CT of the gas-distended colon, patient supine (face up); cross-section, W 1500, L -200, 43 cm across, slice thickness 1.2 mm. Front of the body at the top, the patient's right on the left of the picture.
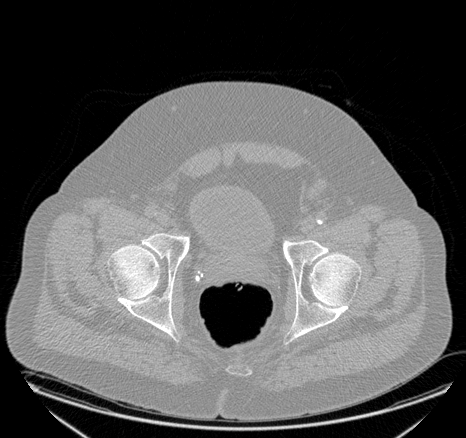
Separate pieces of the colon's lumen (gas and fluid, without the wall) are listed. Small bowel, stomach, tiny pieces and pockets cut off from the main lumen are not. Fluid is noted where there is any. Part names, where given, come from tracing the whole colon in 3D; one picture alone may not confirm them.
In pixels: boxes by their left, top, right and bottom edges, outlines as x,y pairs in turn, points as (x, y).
Level: about 16 cm below the iliac crests. The open lumen of the colon shows in one place.
1. Rectum, across the midline: (l=200, t=283, r=271, b=346); 4.8 cm wide.
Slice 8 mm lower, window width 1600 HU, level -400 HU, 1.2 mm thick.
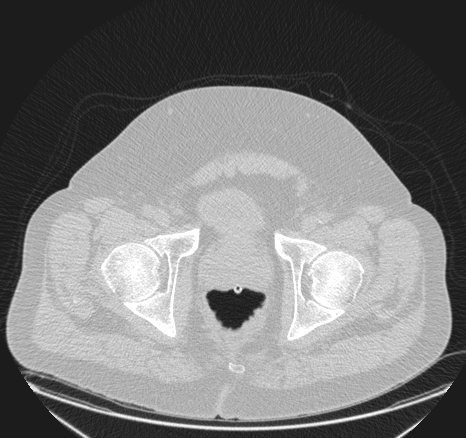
The open lumen of the colon shows in one place.
1. Rectum, near the midline: outline (244,289,260,293,263,296,263,299,259,302,260,305,253,308,252,313,239,326,233,328,223,325,223,322,216,315,217,312,211,308,207,294,213,290,223,293,232,290,238,295); 2.9 cm wide.
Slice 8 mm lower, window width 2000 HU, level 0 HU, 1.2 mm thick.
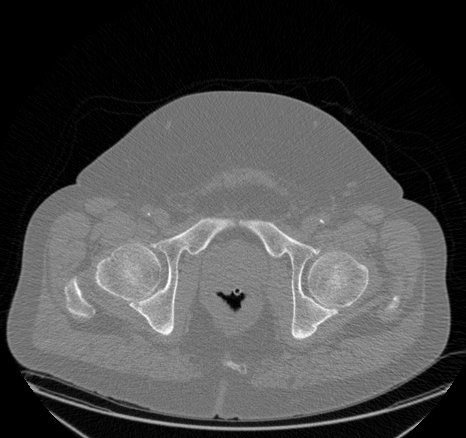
One piece of colon lumen.
1. Rectum, near the midline: outline (220,293,226,297,230,296,232,293,235,297,240,296,241,294,243,296,239,301,239,306,234,308,227,302,226,299,223,298,220,294,218,294); 0.9 cm wide.